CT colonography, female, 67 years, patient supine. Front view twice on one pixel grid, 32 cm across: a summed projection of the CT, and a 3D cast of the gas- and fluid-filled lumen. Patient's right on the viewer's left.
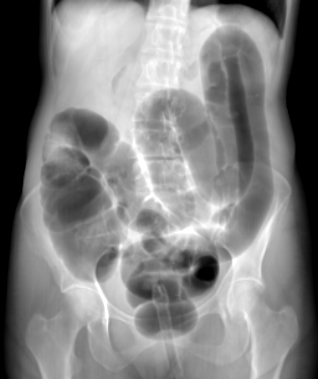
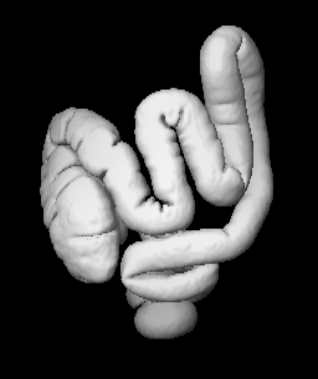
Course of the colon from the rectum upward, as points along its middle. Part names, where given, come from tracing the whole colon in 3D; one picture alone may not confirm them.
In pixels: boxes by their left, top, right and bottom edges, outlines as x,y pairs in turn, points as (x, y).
Rectum: (161, 330) to (151, 310) to (146, 279) to (163, 275).
Rectosigmoid region: (163, 275) to (196, 285) to (207, 271).
Sigmoid colon: (207, 271) to (183, 264) to (156, 244) to (148, 230) to (161, 229) to (186, 237) to (206, 257) to (210, 267) to (183, 286) to (145, 286) to (137, 258) to (176, 252) to (216, 247) to (232, 243).
Sigmoid-descending junction: (232, 243) to (251, 212) to (255, 180) to (255, 162).
Descending colon: (255, 162) to (250, 124) to (247, 86) to (240, 50).
Left colic (splenic) flexure: (240, 50) to (220, 46) to (219, 73).
Transverse colon: (219, 73) to (226, 108) to (234, 146) to (232, 186) to (211, 180) to (199, 142) to (184, 105) to (152, 118) to (162, 156) to (176, 193) to (166, 221) to (131, 206) to (121, 168) to (98, 143) to (91, 128).
Hepatic flexure: (91, 128) to (64, 124) to (62, 150).
Ascending colon: (62, 150) to (62, 173) to (62, 175).
Cecum-ascending junction: (62, 175) to (75, 204).
Cecum: (75, 204) to (85, 234) to (88, 244).
Centerline length 174 cm. Lumen volume: 1,700 mL gas, 60 mL fluid. The lumen is widest in the cecum (5.5 cm). The splenic flexure is 12 cm and the hepatic flexure 3 cm above the top of the iliac crests. The transverse colon dips 6 cm below the top of the iliac crests.